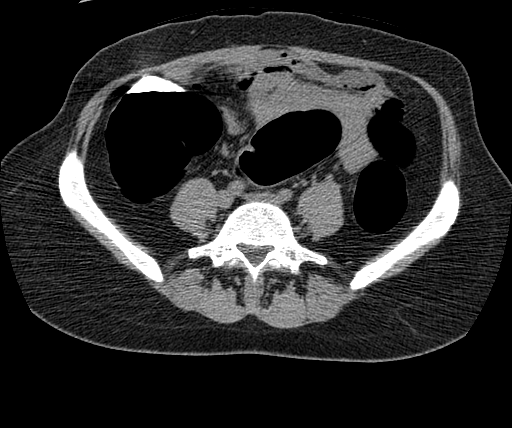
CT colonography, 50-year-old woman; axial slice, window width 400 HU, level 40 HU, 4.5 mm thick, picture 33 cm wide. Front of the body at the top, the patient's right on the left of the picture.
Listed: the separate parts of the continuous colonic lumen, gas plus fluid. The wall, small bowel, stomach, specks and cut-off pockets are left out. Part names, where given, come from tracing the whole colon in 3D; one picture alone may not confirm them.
In pixels: boxes by their left, top, right and bottom edges, outlines as x,y pairs in turn, points as (x, y).
Position: prone, as the fluid layers on the front side.
The slice lies about 1 cm below the iliac crests. Colon lumen: 4 pieces.
Ascending colon, on the patient's right, at (l=106, t=75, r=220, b=194): 4.6 cm wide, about 5% fluid, tagged bright, near 1600 HU, up to 13 mm deep, fluid at (l=129, t=75, r=188, b=94). Sigmoid colon, near the midline, at (l=241, t=112, r=339, b=183): 3.6 cm wide, gas-filled, no fluid. Sigmoid-descending junction, on the patient's left, at (l=355, t=164, r=405, b=230): 3.0 cm wide, gas only. Transverse colon, on the patient's left, at outline (377,122,387,123,391,127,395,126,397,133,402,132,405,134,410,141,410,148,407,156,401,160,396,159,390,156,383,146,380,146,373,133,373,125): 1.6 cm wide, filled with gas.